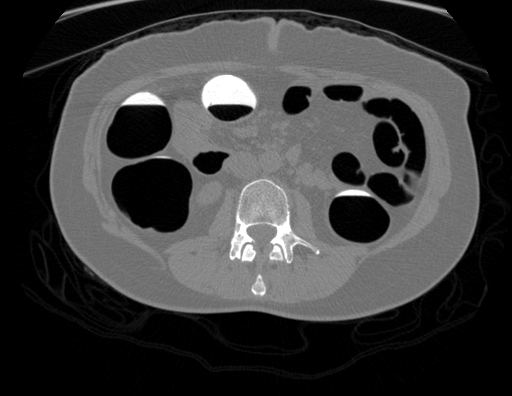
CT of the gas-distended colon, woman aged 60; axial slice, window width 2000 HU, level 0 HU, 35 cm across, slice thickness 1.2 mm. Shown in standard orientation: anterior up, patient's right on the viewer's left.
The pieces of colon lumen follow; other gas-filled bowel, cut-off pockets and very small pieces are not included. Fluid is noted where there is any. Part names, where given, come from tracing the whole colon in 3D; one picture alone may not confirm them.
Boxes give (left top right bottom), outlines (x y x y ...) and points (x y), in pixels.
Position: prone (face down), as the fluid layers on the front side.
Level: about 6 cm above the top of the iliac crests. Colon lumen: 4 pieces.
Transverse colon, on the patient's right, at (107 92 171 157): 3.9 cm wide, 15% of it is fluid, tagged bright, near 980 HU, up to 11 mm deep, fluid at (121 92 164 107). Ascending colon, on the patient's right, at (112 159 191 231): 4.6 cm wide. Transverse colon, near the midline, at (207 75 254 120): 3.0 cm wide, about 75% fluid, tagged (1160 HU), up to 23 mm deep, fluid at (207 75 254 108). Descending colon, on the patient's left, at (329 189 388 241): 3.3 cm wide, fluid fills about 10%, tagged (1080 HU), up to 6 mm deep, fluid at (336 189 369 197).